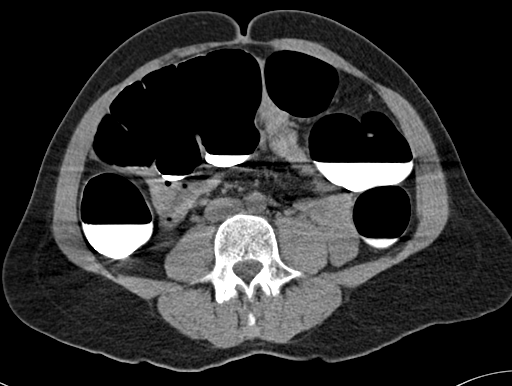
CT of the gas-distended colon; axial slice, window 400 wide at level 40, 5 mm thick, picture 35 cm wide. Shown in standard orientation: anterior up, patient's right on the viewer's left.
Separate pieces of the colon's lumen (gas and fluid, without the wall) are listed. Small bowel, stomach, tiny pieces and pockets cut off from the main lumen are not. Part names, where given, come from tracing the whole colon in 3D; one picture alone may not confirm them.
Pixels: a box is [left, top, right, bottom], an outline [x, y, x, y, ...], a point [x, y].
Patient supine (face up): fluid settles along the posterior wall.
Level: about 2 cm above the top of the iliac crests. 5 separate pieces of colon lumen.
1. Cecum-ascending junction, on the patient's right: [82, 174, 151, 258]; 4.5 cm wide; 40% of it is fluid, tagged (780 HU), up to 26 mm deep, fluid at [83, 221, 151, 258].
2. Cecum near the ascending colon, on the patient's right: [96, 50, 260, 174]; 5.3 cm wide; under 5% fluid, contrast-tagged, about 1490 HU, up to 10 mm deep, fluid at [207, 152, 250, 166].
3. Transverse colon, on the patient's left: [269, 52, 336, 115]; 4.0 cm wide; gas-filled, no fluid.
4. Transverse colon, on the patient's left: [311, 115, 412, 190]; 3.7 cm wide; fluid fills about 40%, tagged bright, near 590 HU, up to 22 mm deep, fluid at [313, 159, 412, 190].
5. Descending colon, on the patient's left: [354, 187, 408, 247]; 3.5 cm wide; 15% of it is fluid, contrast-tagged, about 270 HU, up to 9 mm deep, fluid at [361, 234, 397, 247].